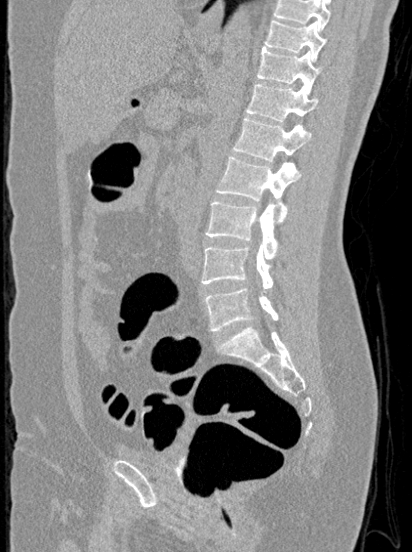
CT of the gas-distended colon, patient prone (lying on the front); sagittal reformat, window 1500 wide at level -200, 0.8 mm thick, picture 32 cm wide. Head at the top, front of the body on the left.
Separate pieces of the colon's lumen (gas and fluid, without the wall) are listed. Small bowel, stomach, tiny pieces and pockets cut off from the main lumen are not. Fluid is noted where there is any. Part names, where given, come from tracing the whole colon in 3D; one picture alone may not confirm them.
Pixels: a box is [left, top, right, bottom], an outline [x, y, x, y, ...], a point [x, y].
The plane lies in the midline. The open lumen of the colon shows in 10 places.
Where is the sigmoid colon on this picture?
[102, 385, 114, 401], 0.7 cm wide; [109, 393, 127, 418], 1.2 cm wide; outline [148, 273, 165, 275, 175, 286, 177, 295, 167, 306, 153, 310, 146, 324, 134, 338, 124, 340, 118, 329, 120, 323, 125, 323, 120, 315, 122, 299, 128, 288], 2.9 cm wide; [126, 411, 134, 424], 0.6 cm wide; [144, 394, 183, 450], 2.5 cm wide, about 5% fluid, up to 11 mm deep, fluid at [168, 443, 181, 449]; [151, 337, 200, 373], 2.5 cm wide; [171, 377, 194, 394], 1.1 cm wide; sigmoid colon near the rectum, outline [220, 365, 245, 368, 294, 409, 300, 430, 292, 446, 279, 447, 239, 422, 253, 417, 256, 414, 253, 409, 232, 412, 226, 401, 216, 413, 195, 411, 194, 397, 202, 378], 3.2 cm wide.
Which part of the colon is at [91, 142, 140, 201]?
Transverse colon, 2.8 cm wide, gas-filled; some tagged residue lies along the wall.
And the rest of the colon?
Rectum, outline [217, 422, 232, 426, 279, 452, 282, 464, 265, 477, 232, 479, 225, 489, 216, 485, 206, 496, 192, 493, 184, 483, 184, 473, 178, 471, 183, 471, 188, 464, 182, 465, 180, 461, 183, 458, 188, 461, 197, 429, 202, 424], 4.6 cm wide, gas-filled; some tagged residue lies along the wall.